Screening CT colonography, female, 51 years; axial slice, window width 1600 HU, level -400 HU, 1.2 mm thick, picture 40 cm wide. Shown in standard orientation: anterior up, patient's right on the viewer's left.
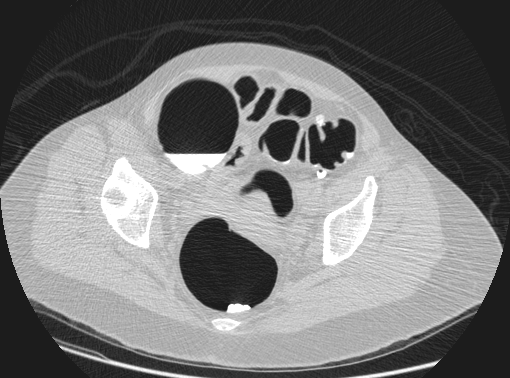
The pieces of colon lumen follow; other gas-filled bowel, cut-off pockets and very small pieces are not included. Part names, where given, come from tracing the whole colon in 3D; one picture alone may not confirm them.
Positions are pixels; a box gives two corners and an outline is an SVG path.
The fluid lies against the posterior wall of the bowel, so the patient is supine.
Height: about 12 cm below the top of the iliac crests. The open lumen of the colon shows in 6 places.
| Part | Side | Place | Width | Content |
| --- | --- | --- | --- | --- |
| colonic loop | on the patient's right | x1=158 y1=80 x2=237 y2=174 | 6.0 cm | about 15% fluid, contrast-tagged, about 1140 HU, up to 18 mm deep, fluid at x1=167 y1=152 x2=224 y2=174 |
| colonic loop | - | x1=180 y1=218 x2=276 y2=311 | 6.0 cm | a little fluid, tagged bright, near 2500 HU, up to 8 mm deep, fluid at x1=228 y1=302 x2=249 y2=311 |
| colonic loop | near the midline | outline M262 171L275 172L287 182L292 204L291 208L286 211L283 216L278 215L275 211L271 198L265 190L250 185L255 184L252 182L255 180L254 178L256 174Z | 1.7 cm | filled with gas |
| colonic loop | near the midline | outline M282 120L294 121L298 126L288 162L286 163H283L281 160L272 156L264 138L261 141V148L259 146L260 138L270 125Z | 2.3 cm | filled with gas |
| colonic loop | on the patient's left | x1=298 y1=137 x2=304 y2=159 | 0.5 cm | no fluid |
| colonic loop | on the patient's left | outline M341 119L351 123L354 128L353 155L347 157L342 150L340 152L342 161L335 160L332 163L333 168H329L326 174L322 176L321 171L315 168L311 162L309 129L315 125L318 138L322 143L326 138V133L322 127L329 122L330 128L334 129L339 125Z | 2.2 cm | fluid fills about 10%, contrast-tagged, about 220 HU, fluid at x1=343 y1=150 x2=353 y2=157 and x1=313 y1=163 x2=328 y2=176 |